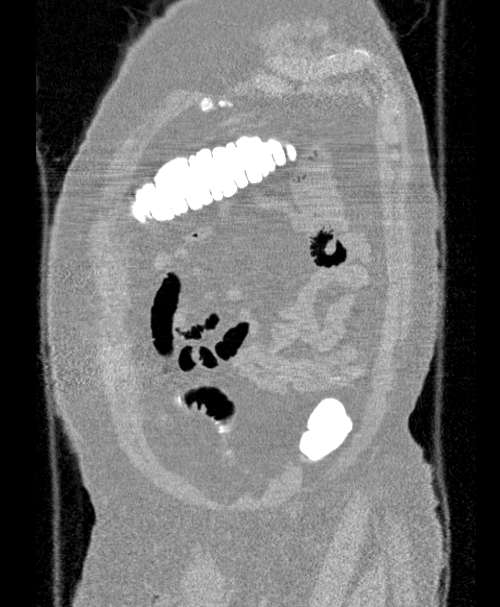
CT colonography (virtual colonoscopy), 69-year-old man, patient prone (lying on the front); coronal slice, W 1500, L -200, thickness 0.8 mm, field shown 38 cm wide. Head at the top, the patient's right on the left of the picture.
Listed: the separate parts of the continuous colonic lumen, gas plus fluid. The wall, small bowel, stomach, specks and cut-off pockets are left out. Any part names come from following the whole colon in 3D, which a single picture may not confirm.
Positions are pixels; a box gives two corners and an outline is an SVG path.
The open lumen of the colon shows in 3 places.
1. Transverse colon, on the patient's right: outline M242 137L262 142L273 140L284 150L291 145L295 158L287 156L283 164H277L258 182H249L229 196L213 199L196 209L188 208L172 218L146 216L141 221L133 215L137 191L145 184H153L164 165L202 149L224 147Z; 4.0 cm wide; fluid-filled, almost no gas, tagged bright, near 1080 HU.
2. Sigmoid colon, near the midline: outline M201 388L217 389L231 403V413L225 417L215 418L214 415H209L207 413L208 409L204 403H201L199 408L195 399L188 404L186 402V395Z; 1.7 cm wide; filled with gas.
3. Sigmoid colon, on the patient's left: outline M326 398L338 400L351 421V428L342 441L322 459L316 461L300 459V442L303 434L308 430V420Z; 3.1 cm wide; filled with fluid, contrast-tagged, about 1030 HU.